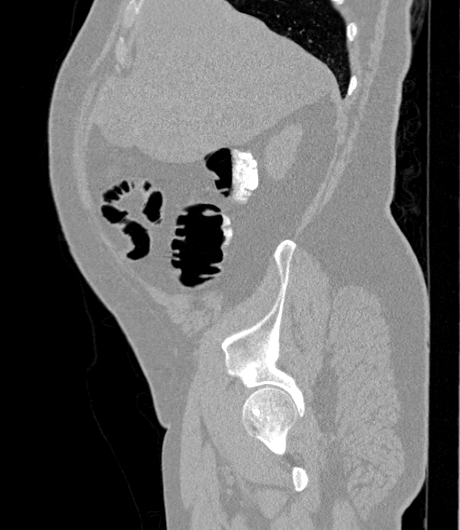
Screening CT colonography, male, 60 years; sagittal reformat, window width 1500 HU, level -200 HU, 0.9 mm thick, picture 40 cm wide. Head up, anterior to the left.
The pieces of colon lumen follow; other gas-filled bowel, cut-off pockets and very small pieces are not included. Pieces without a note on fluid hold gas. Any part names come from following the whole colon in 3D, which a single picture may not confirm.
Positions are pixels; a box gives two corners and an outline is an SVG path.
The fluid lies against the back wall of the bowel, so the patient is supine (lying on the back).
The plane lies 11 cm right of the midline. The open lumen of the colon shows in 2 places.
1. Ascending colon: x1=172 y1=204 x2=231 y2=285; 3.4 cm wide; about 5% fluid, tagged (360 HU), up to 10 mm deep, fluid at x1=220 y1=216 x2=231 y2=243.
2. Right colic (hepatic) flexure: x1=206 y1=148 x2=258 y2=194; 3.3 cm wide; 60% of it is fluid, contrast-tagged, about 590 HU, up to 26 mm deep, fluid at x1=229 y1=149 x2=258 y2=194.